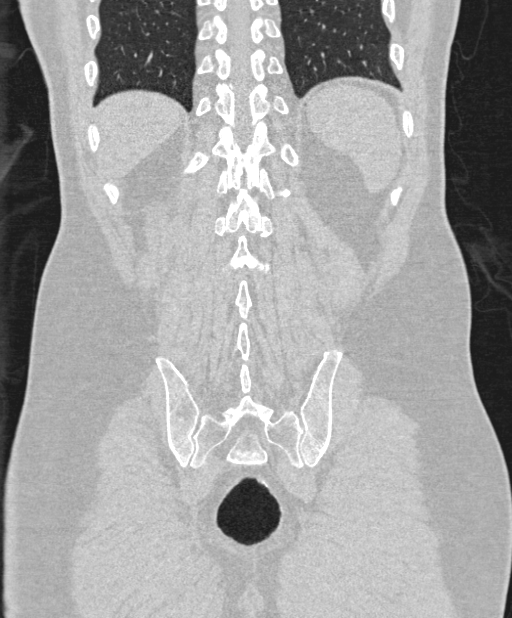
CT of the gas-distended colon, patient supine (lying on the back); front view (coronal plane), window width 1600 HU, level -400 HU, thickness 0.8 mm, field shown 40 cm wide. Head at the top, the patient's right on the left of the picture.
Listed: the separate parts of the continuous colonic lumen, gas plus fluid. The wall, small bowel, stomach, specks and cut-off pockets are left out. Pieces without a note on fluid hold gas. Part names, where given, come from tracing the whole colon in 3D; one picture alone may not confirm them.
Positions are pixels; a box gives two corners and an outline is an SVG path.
One piece of colon lumen.
Rectum, near the midline, at x1=218 y1=479 x2=280 y2=543: 4.2 cm wide, a trace of fluid.